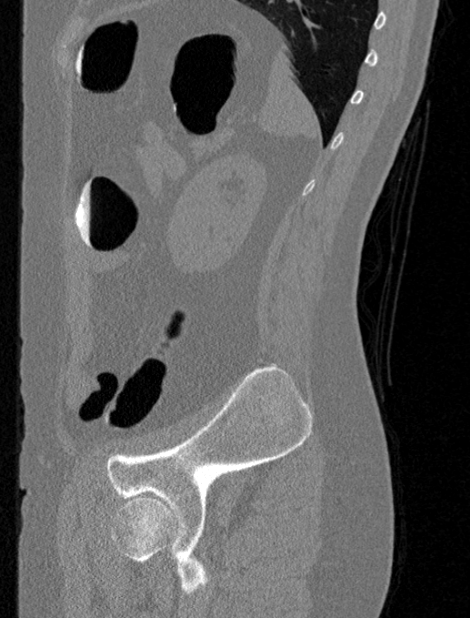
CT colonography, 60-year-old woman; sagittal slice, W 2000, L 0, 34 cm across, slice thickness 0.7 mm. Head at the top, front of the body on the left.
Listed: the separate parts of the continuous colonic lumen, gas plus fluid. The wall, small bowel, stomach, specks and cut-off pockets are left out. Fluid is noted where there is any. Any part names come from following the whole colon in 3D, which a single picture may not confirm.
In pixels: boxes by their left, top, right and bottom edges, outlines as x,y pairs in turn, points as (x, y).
Position: prone, as the fluid layers on the front side.
The plane lies 6 cm left of the midline. The open lumen of the colon shows in 5 places.
Colon at (l=75, t=178, r=136, b=250): 4.2 cm wide, about 25% fluid, tagged (740 HU), up to 14 mm deep, fluid at (l=75, t=180, r=93, b=245). Colon at (l=76, t=21, r=137, b=91): 3.7 cm wide, 5% of it is fluid, tagged bright, near 640 HU, up to 6 mm deep, fluid at (l=76, t=47, r=84, b=79). Colon at outline (149,359,156,359,164,365,158,397,139,421,128,426,111,423,110,415,116,410,117,399,124,390,125,384): 2.5 cm wide. Colon at (l=169, t=314, r=181, b=336): 0.5 cm wide. Colon at (l=171, t=34, r=234, b=133): 4.2 cm wide.